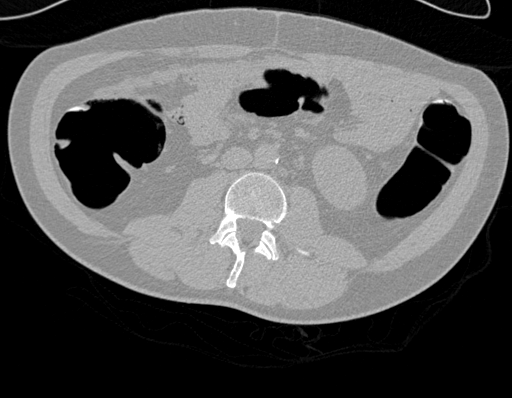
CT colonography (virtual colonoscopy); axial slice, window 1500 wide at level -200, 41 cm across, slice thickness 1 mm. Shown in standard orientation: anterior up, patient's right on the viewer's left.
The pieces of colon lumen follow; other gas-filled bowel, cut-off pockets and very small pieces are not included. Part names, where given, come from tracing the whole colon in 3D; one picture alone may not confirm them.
Positions are pixels; a box gives two corners and an outline is an SVG path.
Position: prone (lying on the front), as the fluid layers on the front side.
Level: about 4 cm above the top of the iliac crests. The open lumen of the colon shows in 4 places.
Ascending colon, on the patient's right, at outline M106 90L122 93L125 100L139 104L160 119L162 123L155 124L157 129L163 125L164 141L162 147L157 144L158 155L139 167L113 151V159L129 180L112 202L91 207L77 198L60 166L55 145L61 150L71 140L57 138L56 131L66 113L77 111L72 109L74 105L88 102L90 109L95 100L92 97Z: 4.6 cm wide, fluid fills about 5%, not tagged, about 20 HU, up to 10 mm deep, fluid at x1=92 y1=90 x2=126 y2=101 and x1=72 y1=102 x2=89 y2=111. Transverse colon, on the patient's left, at outline M271 70H285L315 82L321 91H325L312 98L322 110L316 112L303 108L304 95L297 98V108L287 114L267 116L246 110L240 103L241 94L250 90L268 89L271 84L266 80L265 73Z: 2.6 cm wide, gas-filled, no fluid. Descending colon, on the patient's left, at outline M415 147L442 164L449 175L436 195L421 209L405 216L383 215L377 209L379 193Z: 3.5 cm wide, filled with gas. Descending colon, on the patient's left, at x1=417 y1=99 x2=470 y2=163: 3.7 cm wide, under 5% fluid, tagged (270 HU), up to 5 mm deep, fluid at x1=435 y1=99 x2=446 y2=104.
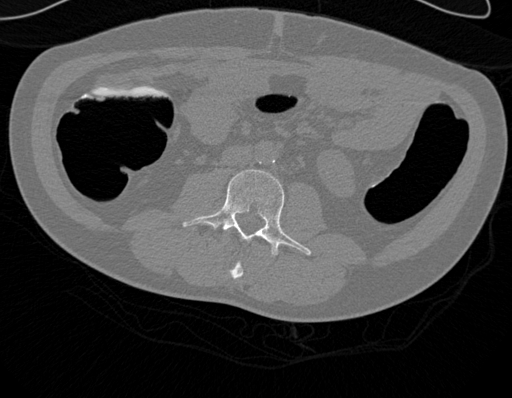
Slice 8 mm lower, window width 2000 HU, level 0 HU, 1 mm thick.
The open lumen of the colon shows in 3 places.
Ascending colon, on the patient's right, at x1=57 y1=87 x2=172 y2=200: 6.2 cm wide, fluid fills about 10%, contrast-tagged, about 440 HU, up to 12 mm deep, fluid at x1=83 y1=87 x2=167 y2=101. Transverse colon, near the midline, at x1=256 y1=95 x2=296 y2=112: 1.4 cm wide, no fluid. Descending colon, on the patient's left, at outline M436 104L448 106L457 120L467 124L462 158L444 186L420 210L395 222L378 220L365 205L367 192L400 166L424 112Z: 4.2 cm wide, gas-filled, no fluid.
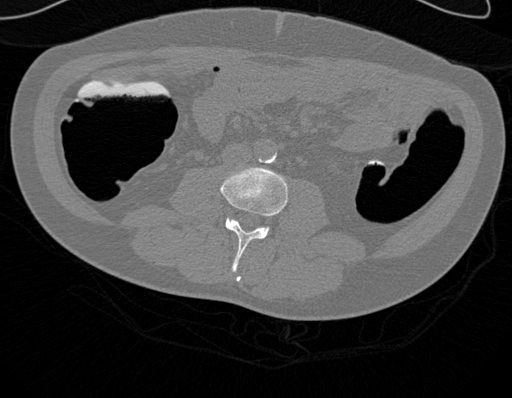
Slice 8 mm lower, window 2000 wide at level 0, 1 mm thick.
2 separate pieces of colon lumen.
Ascending colon, on the patient's right, at x1=61 y1=78 x2=177 y2=200: 6.4 cm wide, 15% of it is fluid, tagged bright, near 550 HU, up to 21 mm deep, fluid at x1=76 y1=78 x2=172 y2=103. Descending colon, on the patient's left, at outline M435 111L444 113L452 125L463 131V146L453 171L409 214L390 222L364 217L357 209L356 197L365 167L378 161L375 165L382 166L384 174L377 185L383 186L404 163L417 131Z: 3.9 cm wide, gas, with bright residue at its wall.